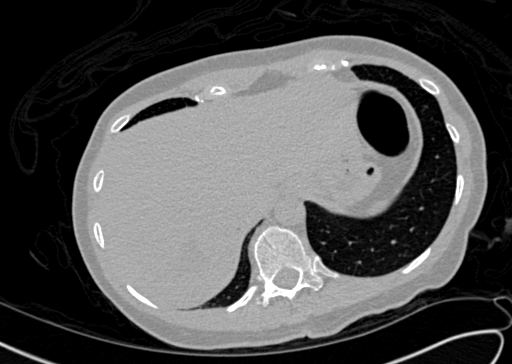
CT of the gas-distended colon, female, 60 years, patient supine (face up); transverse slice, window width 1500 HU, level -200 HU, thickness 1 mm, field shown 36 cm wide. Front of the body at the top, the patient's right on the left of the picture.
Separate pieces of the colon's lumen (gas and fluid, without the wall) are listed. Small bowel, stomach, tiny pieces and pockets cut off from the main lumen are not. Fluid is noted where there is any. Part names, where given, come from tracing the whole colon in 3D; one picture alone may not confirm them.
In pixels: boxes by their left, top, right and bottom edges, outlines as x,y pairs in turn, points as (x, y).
The slice lies about 17 cm above the top of the iliac crests. One piece of colon lumen.
Splenic flexure, on the patient's left, at (l=357, t=92, r=408, b=155): 3.3 cm wide.